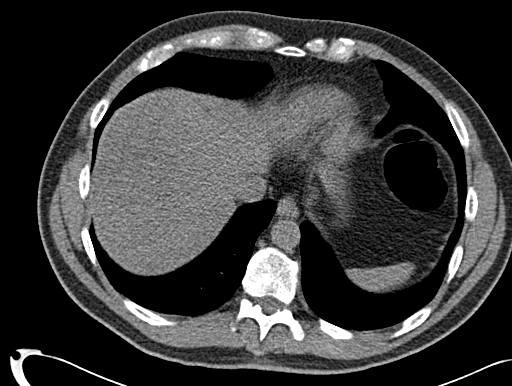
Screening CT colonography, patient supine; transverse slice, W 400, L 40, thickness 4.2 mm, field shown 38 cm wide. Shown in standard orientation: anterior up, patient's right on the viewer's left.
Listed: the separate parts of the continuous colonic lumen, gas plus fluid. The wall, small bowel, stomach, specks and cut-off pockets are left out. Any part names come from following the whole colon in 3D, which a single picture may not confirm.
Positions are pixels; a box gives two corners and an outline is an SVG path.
The slice lies about 21 cm above the iliac crests. Colon lumen: 2 pieces.
| Part | Side | Place | Width | Content |
| --- | --- | --- | --- | --- |
| left colic (splenic) flexure | on the patient's left | x1=386 y1=143 x2=444 y2=207 | 3.6 cm | gas only |
| left colic (splenic) flexure | on the patient's left | x1=401 y1=132 x2=415 y2=139 | 0.6 cm | gas-filled, no fluid |